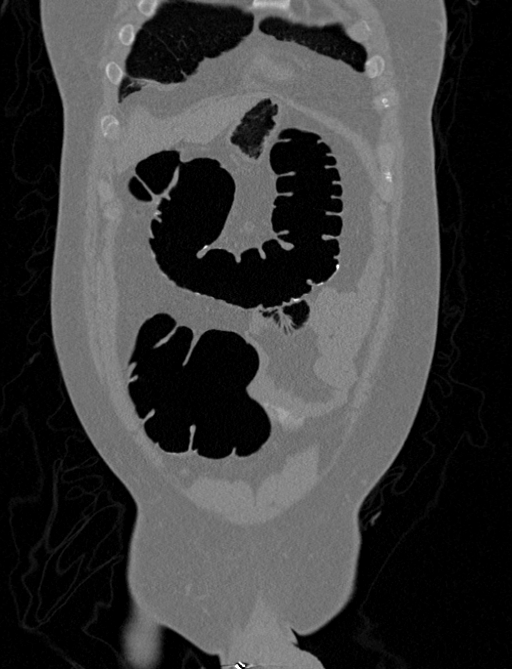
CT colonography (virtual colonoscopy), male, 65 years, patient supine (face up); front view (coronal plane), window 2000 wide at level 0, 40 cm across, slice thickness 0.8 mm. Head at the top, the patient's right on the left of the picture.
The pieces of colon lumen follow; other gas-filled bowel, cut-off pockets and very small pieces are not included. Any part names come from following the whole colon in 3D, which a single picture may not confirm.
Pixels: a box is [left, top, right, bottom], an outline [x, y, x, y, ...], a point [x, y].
The open lumen of the colon shows in 3 places.
Hepatic flexure running into the ascending colon, on the patient's right, at outline [133, 177, 135, 177, 141, 183, 143, 188, 150, 196, 150, 200, 139, 199, 131, 192, 129, 183]: 1.1 cm wide, gas-filled, no fluid. Cecum near the ascending colon, on the patient's right, at [129, 313, 269, 458]: 5.6 cm wide, no fluid. Transverse colon running into the hepatic flexure, across the midline, at outline [287, 129, 317, 135, 316, 143, 323, 142, 330, 151, 325, 155, 335, 161, 323, 167, 337, 171, 339, 179, 331, 183, 340, 185, 341, 193, 329, 197, 340, 200, 341, 210, 324, 214, 339, 216, 341, 226, 338, 235, 320, 236, 337, 242, 333, 272, 317, 283, 307, 278, 310, 289, 296, 300, 291, 296, 265, 307, 261, 302, 244, 307, 178, 285, 161, 268, 150, 239, 155, 238, 152, 220, 162, 221, 158, 208, 171, 199, 180, 166, 154, 193, 137, 165, 163, 151, 176, 152, 184, 164, 215, 160, 233, 180, 233, 198, 219, 234, 195, 256, 221, 249, 239, 263, 242, 253, 257, 249, 265, 259, 265, 242, 275, 240, 286, 251, 295, 246, 278, 237, 288, 229, 276, 232, 272, 222, 277, 197, 294, 194, 278, 192, 276, 182, 296, 172, 276, 173, 270, 161, 274, 144, 292, 139, 279, 136]: 4.7 cm wide, gas-filled; some tagged residue lies along the wall.